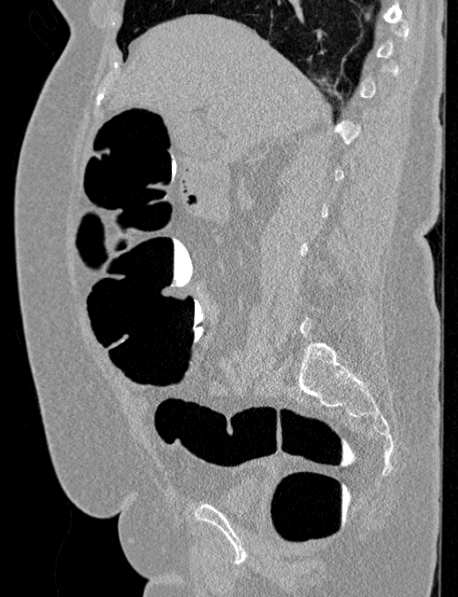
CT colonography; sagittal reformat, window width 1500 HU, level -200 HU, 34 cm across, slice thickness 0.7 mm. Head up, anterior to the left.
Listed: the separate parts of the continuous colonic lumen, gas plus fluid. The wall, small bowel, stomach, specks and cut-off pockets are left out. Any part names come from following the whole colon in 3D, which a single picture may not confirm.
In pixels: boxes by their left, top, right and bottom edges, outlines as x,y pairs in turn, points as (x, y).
The fluid lies against the posterior wall of the bowel, so the patient is supine.
The plane lies 3 cm right of the midline. The open lumen of the colon shows in 6 places.
Colonic loop at (l=76, t=213, r=107, b=267): 1.9 cm wide, gas-filled, no fluid. Colonic loop at (l=84, t=109, r=176, b=230): 4.4 cm wide, under 5% fluid, tagged (740 HU), up to 5 mm deep, fluid at (l=170, t=156, r=176, b=180). Colonic loop at (l=87, t=237, r=202, b=385): 4.9 cm wide, fluid fills about 10%, contrast-tagged, about 840 HU, up to 17 mm deep, fluid at (l=170, t=239, r=192, b=286) and (l=191, t=301, r=202, b=341). Colonic loop at (l=155, t=399, r=275, b=466): 3.3 cm wide, gas-filled, no fluid. Rectum at (l=271, t=472, r=349, b=540): 4.9 cm wide, fluid fills about 5%, tagged bright, near 630 HU, up to 8 mm deep, fluid at (l=339, t=484, r=349, b=529). Colonic loop at outline (282,409,323,422,340,440,345,441,354,458,346,465,333,465,284,451): 2.9 cm wide, fluid fills about 10%, tagged (730 HU), up to 12 mm deep, fluid at (l=339, t=440, r=354, b=465).